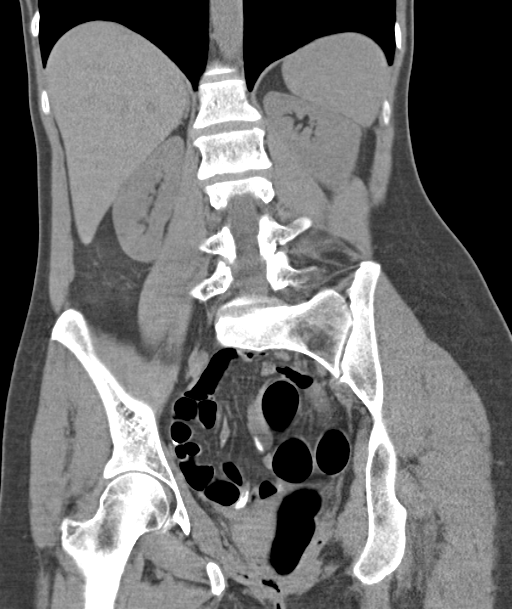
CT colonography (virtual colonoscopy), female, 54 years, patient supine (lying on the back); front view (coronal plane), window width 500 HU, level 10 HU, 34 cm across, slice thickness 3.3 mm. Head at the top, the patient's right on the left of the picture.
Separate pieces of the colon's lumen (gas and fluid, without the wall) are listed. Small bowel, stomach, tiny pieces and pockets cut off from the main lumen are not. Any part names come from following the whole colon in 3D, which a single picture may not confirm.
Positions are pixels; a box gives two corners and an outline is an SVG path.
Colon lumen: 4 pieces.
| Part | Side | Place | Width | Content |
| --- | --- | --- | --- | --- |
| upper rectum or lowest sigmoid colon | near the midline | x1=263 y1=382 x2=297 y2=426 | 2.2 cm | no fluid |
| rectum | - | outline M305 494L313 495L317 504L310 517L312 531L292 567L287 570L279 569L274 561L273 552L281 528V514L288 501Z | 2.1 cm | gas only |
| sigmoid colon | on the patient's left | x1=274 y1=441 x2=310 y2=480 | 2.3 cm | filled with gas |
| sigmoid colon | on the patient's left | x1=318 y1=432 x2=347 y2=472 | 1.9 cm | gas-filled, no fluid |